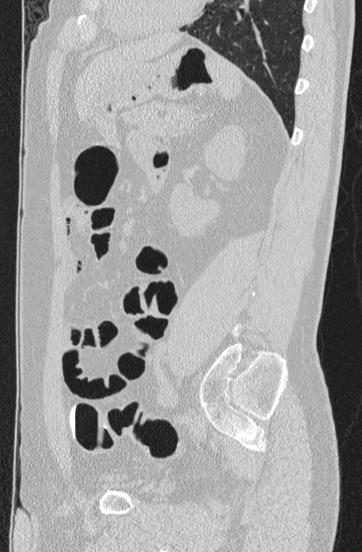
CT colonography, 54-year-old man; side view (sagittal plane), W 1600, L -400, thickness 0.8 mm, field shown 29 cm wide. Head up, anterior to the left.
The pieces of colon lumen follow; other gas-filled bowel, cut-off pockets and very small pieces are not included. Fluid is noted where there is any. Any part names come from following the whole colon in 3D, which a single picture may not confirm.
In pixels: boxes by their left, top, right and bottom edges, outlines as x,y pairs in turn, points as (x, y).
Position: prone, as the fluid layers on the front side.
The plane lies 5 cm left of the midline. Colon lumen: 5 pieces.
1. Sigmoid colon: (l=70, t=403, r=96, b=449); 2.2 cm wide; about 15% fluid, contrast-tagged, about 830 HU, up to 5 mm deep, fluid at (l=70, t=408, r=75, b=432).
2. Transverse colon: (l=75, t=146, r=117, b=204); 3.1 cm wide.
3. Sigmoid colon: (l=102, t=429, r=112, b=447); 0.7 cm wide.
4. Sigmoid colon: outline (133,402,135,402,137,405,131,423,126,426,122,426,120,429,120,434,118,434,110,424,108,413,113,409,117,409,121,412); 1.3 cm wide.
5. Sigmoid colon: (l=134, t=420, r=177, b=457); 2.5 cm wide.